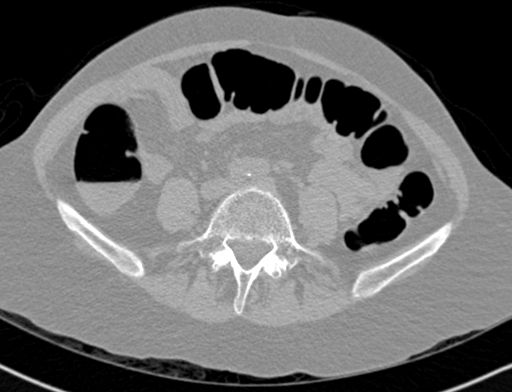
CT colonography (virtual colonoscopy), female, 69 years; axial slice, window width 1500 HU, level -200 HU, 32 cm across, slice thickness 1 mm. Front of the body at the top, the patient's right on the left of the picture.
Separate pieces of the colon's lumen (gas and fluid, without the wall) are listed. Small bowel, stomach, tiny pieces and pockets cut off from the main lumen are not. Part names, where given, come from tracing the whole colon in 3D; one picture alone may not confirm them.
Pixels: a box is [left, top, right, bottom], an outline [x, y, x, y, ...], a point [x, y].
Patient supine (face up): fluid settles along the posterior wall.
Height: about 1 cm below the top of the iliac crests. The open lumen of the colon shows in 7 places.
1. Ascending colon near the hepatic flexure, on the patient's right: [75, 105, 141, 215]; 3.7 cm wide; about 30% fluid, not tagged, about 40 HU, up to 24 mm deep, fluid at [76, 178, 141, 215].
2. Transverse colon, on the patient's right: [182, 64, 219, 118]; 1.9 cm wide; gas-filled, no fluid.
3. Transverse colon, near the midline: [212, 49, 294, 112]; 3.1 cm wide; gas-filled, no fluid.
4. Transverse colon, on the patient's left: [306, 78, 321, 102]; 0.8 cm wide; gas only.
5. Transverse colon, on the patient's left: outline [330, 80, 342, 83, 345, 88, 356, 87, 371, 94, 379, 102, 371, 119, 375, 121, 383, 111, 384, 118, 358, 137, 354, 130, 346, 135, 339, 133, 336, 128, 338, 121, 336, 119, 328, 121, 323, 110, 322, 96, 325, 85]; 2.5 cm wide; filled with gas.
6. Junction of the sigmoid and descending colon, on the patient's left: outline [414, 172, 424, 174, 430, 183, 432, 196, 429, 203, 425, 207, 416, 205, 418, 212, 412, 216, 399, 208, 397, 214, 404, 221, 404, 227, 393, 238, 369, 243, 360, 242, 357, 249, 350, 248, 345, 240, 346, 233, 351, 231, 358, 236, 359, 225, 376, 209, 387, 209, 390, 201, 398, 206, 399, 197, 403, 196, 400, 186, 404, 179]; 2.0 cm wide; gas only.
7. Transverse colon, on the patient's left: [361, 125, 407, 168]; 2.3 cm wide; no fluid.